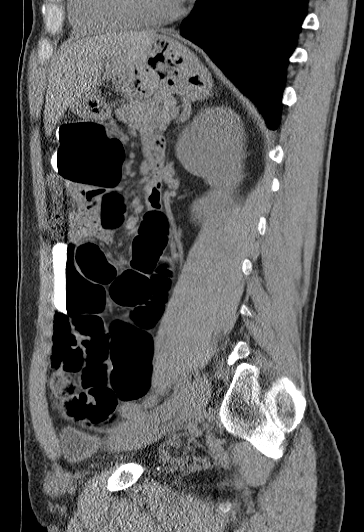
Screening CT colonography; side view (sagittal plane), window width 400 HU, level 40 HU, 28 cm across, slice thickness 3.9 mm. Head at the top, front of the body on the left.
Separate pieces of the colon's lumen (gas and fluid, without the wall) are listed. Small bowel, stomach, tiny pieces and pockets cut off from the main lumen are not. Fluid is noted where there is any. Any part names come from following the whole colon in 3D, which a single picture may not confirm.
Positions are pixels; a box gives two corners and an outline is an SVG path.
Position: prone, as the fluid layers on the anterior side.
The plane lies 4 cm left of the midline. The open lumen of the colon shows in 3 places.
1. Colon: x1=52 y1=124 x2=123 y2=186; 4.0 cm wide; a little fluid, tagged bright, near 780 HU, up to 5 mm deep, fluid at x1=52 y1=153 x2=58 y2=171.
2. Colon: outline M62 246L71 248L69 261L76 273L103 290L104 300L100 310H81L69 313L55 305L54 249Z; 2.8 cm wide; 40% of it is fluid, tagged bright, near 860 HU, up to 12 mm deep, fluid at x1=54 y1=246 x2=68 y2=312.
3. Colon: x1=112 y1=325 x2=151 y2=399; 3.0 cm wide.